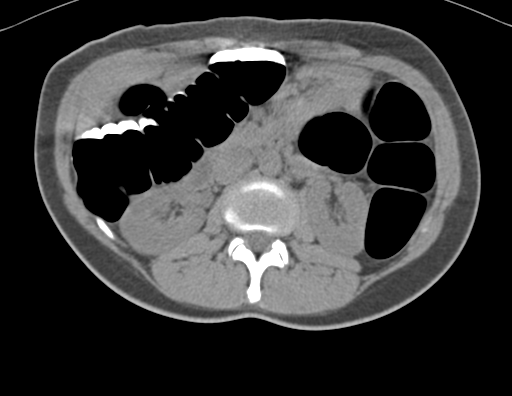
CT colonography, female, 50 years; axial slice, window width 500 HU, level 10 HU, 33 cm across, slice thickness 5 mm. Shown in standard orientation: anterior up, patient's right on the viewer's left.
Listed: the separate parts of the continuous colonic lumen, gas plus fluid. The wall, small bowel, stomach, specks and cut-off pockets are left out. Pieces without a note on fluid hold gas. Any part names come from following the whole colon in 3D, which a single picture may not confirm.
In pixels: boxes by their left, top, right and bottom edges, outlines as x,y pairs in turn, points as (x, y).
Position: prone, as the fluid layers on the anterior side.
The slice lies about 8 cm above the top of the iliac crests. Colon lumen: 5 pieces.
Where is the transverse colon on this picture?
Transverse colon running into the right colic (hepatic) flexure, on the patient's right, outline (251,48,279,53,284,74,260,102,236,94,246,112,238,120,223,112,232,124,223,139,206,145,192,134,200,153,186,156,190,166,175,179,156,181,147,160,145,189,132,191,112,179,110,192,125,201,113,220,85,203,74,161,81,137,123,121,140,122,146,137,144,120,161,128,158,120,171,112,169,103,176,105,176,96,188,99,187,90,204,74,222,80,211,67,216,53), 3.6 cm wide, fluid fills about 10%, contrast-tagged, about 1110 HU, up to 12 mm deep, fluid at (l=210, t=48, r=284, b=65), (l=144, t=119, r=154, b=128) and (l=81, t=121, r=141, b=140); on the patient's left, (l=372, t=84, r=428, b=139), 3.1 cm wide.
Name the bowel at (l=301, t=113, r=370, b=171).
Sigmoid colon, 3.2 cm wide.
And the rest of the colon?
Descending colon, on the patient's left, (l=366, t=189, r=424, b=256), 3.0 cm wide.
Sigmoid colon, on the patient's left, (l=370, t=144, r=433, b=188), 2.7 cm wide.